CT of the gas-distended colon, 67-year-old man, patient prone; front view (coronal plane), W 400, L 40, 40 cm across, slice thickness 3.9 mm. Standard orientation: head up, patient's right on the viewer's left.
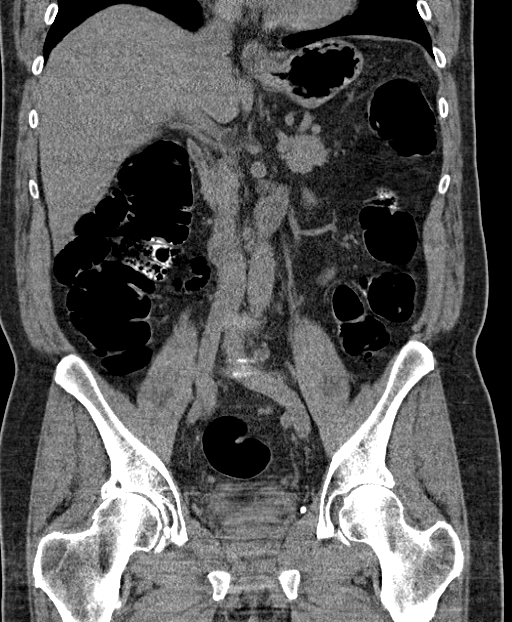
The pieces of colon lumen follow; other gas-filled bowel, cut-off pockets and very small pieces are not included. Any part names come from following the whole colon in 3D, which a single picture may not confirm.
Positions are pixels; a box gives two corners and an outline is an SVG path.
9 separate pieces of colon lumen.
1. Right colic (hepatic) flexure running into the ascending colon, on the patient's right: outline M159 142L172 143L185 153L184 159L163 156L174 167L188 168L191 202L177 204L173 210L189 217L187 222H168L176 225L173 230L177 237L170 240L140 232L150 239L179 241L169 247L172 260L158 275L149 276L137 266H126L146 279L142 287L130 279L122 283L134 292L137 301L148 300V309L145 315L112 324H146V340L131 345H98L79 326L85 316L74 314L76 309L69 307L68 295L74 288L86 293L89 289L77 283L80 275L100 274L106 262L117 260L122 244L126 247L127 242L149 239L126 233L133 223L128 216L137 217L131 209L136 195L125 193L120 185L133 176L120 177L119 172L131 168L139 155Z; 3.9 cm wide; 15% of it is fluid, near 120 HU, fluid at x1=115 y1=239 x2=173 y2=276.
2. Upper cecum or lowest ascending colon, on the patient's right: outline M136 350H139L141 353H145L147 356L145 363L141 366L125 372H117L110 369L105 362L113 358H122L123 356L130 354Z; 1.2 cm wide; no fluid.
3. Ascending colon near the right colic (hepatic) flexure, on the patient's right: x1=178 y1=226 x2=187 y2=238; 0.7 cm wide; gas-filled, no fluid.
4. Rectosigmoid region, near the midline: outline M223 417L236 421L240 427L232 439L234 447L254 441L266 450L267 460L256 472L243 477L225 472L211 462L204 446V433L212 423Z; 2.3 cm wide; gas only.
5. Descending colon near the sigmoid colon, on the patient's left: x1=334 y1=287 x2=360 y2=318; 1.9 cm wide; gas only.
6. Junction of the sigmoid and descending colon, on the patient's left: outline M371 320L379 323L382 326L381 328L375 332L369 341L363 342L360 345L358 353H350L345 346L346 338L342 331V326L356 325L359 323L362 324Z; 1.6 cm wide; filled with gas.
7. Descending colon, on the patient's left: x1=361 y1=207 x2=415 y2=261; 3.1 cm wide; gas only.
8. Descending colon running into the splenic flexure, on the patient's left: x1=370 y1=81 x2=433 y2=152; 3.8 cm wide; no fluid.
9. Descending colon, on the patient's left: x1=370 y1=275 x2=413 y2=319; 2.1 cm wide; gas only.